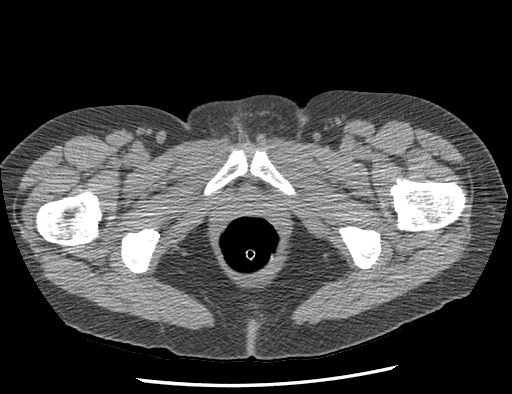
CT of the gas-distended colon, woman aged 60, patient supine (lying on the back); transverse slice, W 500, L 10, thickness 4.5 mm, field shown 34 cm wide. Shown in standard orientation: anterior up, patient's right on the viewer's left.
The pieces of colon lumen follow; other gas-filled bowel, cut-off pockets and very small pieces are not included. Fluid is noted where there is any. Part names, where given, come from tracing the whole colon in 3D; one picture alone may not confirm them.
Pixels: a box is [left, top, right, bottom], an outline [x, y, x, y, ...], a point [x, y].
Height: about 17 cm below the iliac crests. Colon lumen: one piece.
Rectum, near the midline, at [221, 219, 276, 269]: 3.1 cm wide.